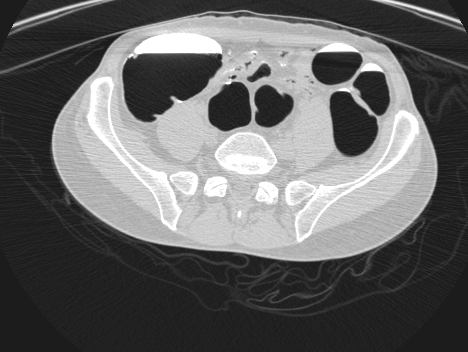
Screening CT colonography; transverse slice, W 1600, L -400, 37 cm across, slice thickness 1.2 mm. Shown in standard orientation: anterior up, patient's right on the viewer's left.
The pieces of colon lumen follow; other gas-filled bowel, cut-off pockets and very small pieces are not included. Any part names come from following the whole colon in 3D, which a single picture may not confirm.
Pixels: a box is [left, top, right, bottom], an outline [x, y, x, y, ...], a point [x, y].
Position: prone (face down), as the fluid layers on the front side.
The slice lies about 4 cm below the iliac crests. 6 separate pieces of colon lumen.
1. Ascending colon near the cecum, on the patient's right: [123, 33, 221, 121]; 4.9 cm wide; fluid fills about 25%, tagged (1310 HU), up to 20 mm deep, fluid at [130, 33, 220, 58].
2. Sigmoid colon, near the midline: [209, 82, 250, 130]; 3.0 cm wide; no fluid.
3. Sigmoid colon, near the midline: [255, 86, 292, 126]; 2.2 cm wide; filled with gas.
4. Sigmoid colon, on the patient's left: [312, 43, 361, 83]; 3.0 cm wide; fluid fills about 20%, tagged (1120 HU), up to 9 mm deep, fluid at [318, 43, 357, 53].
5. Junction of the sigmoid and descending colon, on the patient's left: [330, 92, 377, 155]; 3.2 cm wide; gas-filled; some tagged residue lies along the wall.
6. Sigmoid colon, on the patient's left: [354, 64, 388, 114]; 2.2 cm wide; 10% of it is fluid, tagged bright, near 1250 HU, up to 7 mm deep, fluid at [362, 64, 382, 72].